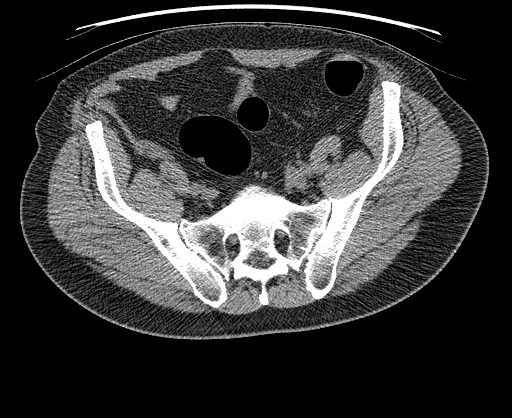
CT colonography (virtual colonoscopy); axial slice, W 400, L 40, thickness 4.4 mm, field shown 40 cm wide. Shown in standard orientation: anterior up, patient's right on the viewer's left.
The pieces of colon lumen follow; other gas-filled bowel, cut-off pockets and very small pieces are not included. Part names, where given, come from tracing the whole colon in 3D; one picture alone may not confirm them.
In pixels: boxes by their left, top, right and bottom edges, outlines as x,y pairs in turn, points as (x, y).
Patient prone (lying on the front): fluid settles along the front wall.
Level: about 7 cm below the top of the iliac crests. 3 separate pieces of colon lumen.
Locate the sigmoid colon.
On the patient's right, (l=181, t=117, r=249, b=172), 3.4 cm wide, filled with gas; near the midline, (l=238, t=99, r=266, b=129), 2.1 cm wide, filled with gas.
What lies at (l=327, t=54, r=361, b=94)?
Sigmoid-descending junction, 2.5 cm wide, fluid fills about 15%, untagged (60 HU), up to 7 mm deep, fluid at (l=332, t=54, r=357, b=62).